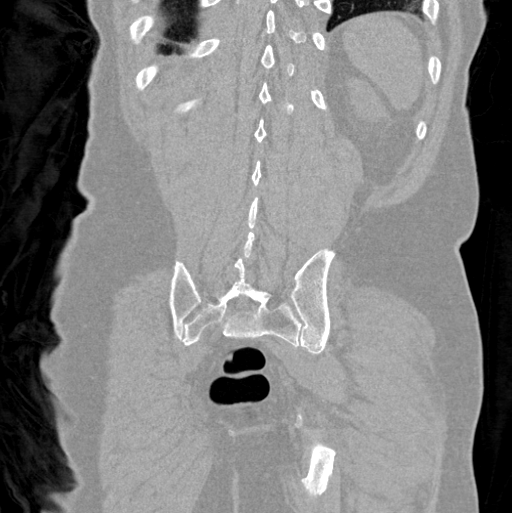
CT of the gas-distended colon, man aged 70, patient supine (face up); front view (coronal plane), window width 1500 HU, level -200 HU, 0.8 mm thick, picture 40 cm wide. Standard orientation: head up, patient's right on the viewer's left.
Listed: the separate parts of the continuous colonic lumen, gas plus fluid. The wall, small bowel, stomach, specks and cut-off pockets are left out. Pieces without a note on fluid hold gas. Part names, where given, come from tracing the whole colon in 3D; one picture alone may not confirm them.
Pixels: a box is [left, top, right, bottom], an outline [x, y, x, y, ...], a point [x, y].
Colon lumen: 2 pieces.
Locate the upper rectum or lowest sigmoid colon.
Rectum near the sigmoid colon, near the midline, [210, 375, 268, 403], 2.0 cm wide; near the midline, [224, 348, 264, 372], 1.7 cm wide.